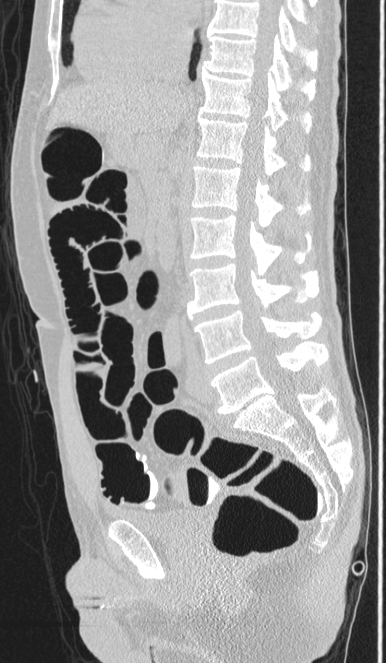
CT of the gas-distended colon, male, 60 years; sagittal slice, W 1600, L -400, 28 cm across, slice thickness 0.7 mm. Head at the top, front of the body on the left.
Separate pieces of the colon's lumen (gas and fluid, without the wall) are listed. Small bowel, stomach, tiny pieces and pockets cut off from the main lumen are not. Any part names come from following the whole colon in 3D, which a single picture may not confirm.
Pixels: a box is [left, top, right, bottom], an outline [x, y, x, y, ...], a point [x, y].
The fluid lies against the back wall of the bowel, so the patient is supine.
The plane lies in the midline. The open lumen of the colon shows in 8 places.
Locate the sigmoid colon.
[96, 443, 157, 504], 3.2 cm wide, about 10% fluid, tagged bright, near 880 HU, fluid at [135, 454, 144, 460] and [143, 463, 157, 503]; [154, 410, 203, 454], 2.7 cm wide, gas-filled, no fluid; [187, 469, 218, 505], 2.0 cm wide, 25% of it is fluid, tagged (740 HU), up to 10 mm deep, fluid at [206, 476, 218, 501].
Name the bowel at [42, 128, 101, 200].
Transverse colon, 3.6 cm wide, filled with gas.
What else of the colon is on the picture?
Rectosigmoid region, outline [215, 438, 237, 443, 238, 445, 241, 443, 245, 446, 257, 448, 242, 466, 220, 477, 201, 460, 201, 457, 212, 445, 212, 441], 2.4 cm wide, no fluid.
Rectum, [213, 496, 297, 555], 3.9 cm wide, no fluid.
Rectosigmoid region, outline [263, 451, 271, 454, 272, 457, 269, 463, 264, 468, 256, 474, 254, 474, 246, 482, 236, 485, 228, 484, 243, 472, 249, 469, 261, 456], 0.8 cm wide, gas only.
Rectum, outline [283, 461, 291, 463, 305, 474, 315, 488, 315, 492, 322, 496, 321, 510, 313, 517, 300, 519, 292, 511, 255, 489, 264, 477, 278, 469], 2.9 cm wide, about 5% fluid, tagged bright, near 680 HU, up to 6 mm deep, fluid at [316, 495, 323, 513].